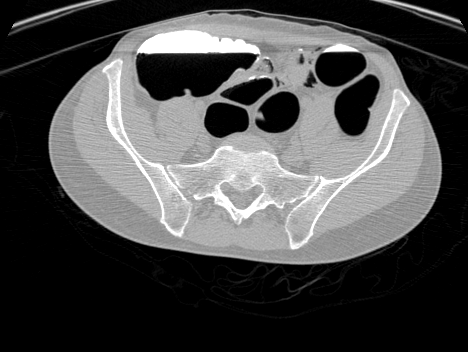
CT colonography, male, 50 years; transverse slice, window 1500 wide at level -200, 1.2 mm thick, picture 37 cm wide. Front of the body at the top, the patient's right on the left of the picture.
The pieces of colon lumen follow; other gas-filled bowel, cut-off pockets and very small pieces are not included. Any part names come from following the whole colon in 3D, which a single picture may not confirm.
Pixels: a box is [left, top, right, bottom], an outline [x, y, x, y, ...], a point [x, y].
Position: prone (lying on the front), as the fluid layers on the anterior side.
Level: about 5 cm below the iliac crests. The open lumen of the colon shows in 6 places.
1. Cecum-ascending junction, on the patient's right: [137, 30, 257, 99]; 4.6 cm wide; fluid fills about 35%, tagged (1230 HU), up to 20 mm deep, fluid at [138, 30, 257, 55].
2. Sigmoid colon, near the midline: [205, 103, 247, 136]; 2.5 cm wide; gas-filled, no fluid.
3. Cecum, near the midline: outline [261, 79, 269, 79, 271, 82, 271, 86, 249, 104, 239, 102, 221, 94, 228, 89, 230, 92, 232, 88, 235, 88, 235, 86, 238, 87, 243, 83, 246, 84, 253, 82, 254, 80]; 1.6 cm wide; gas-filled; some tagged residue lies along the wall.
4. Sigmoid colon, on the patient's left: [256, 92, 298, 132]; 2.7 cm wide; gas-filled, no fluid.
5. Sigmoid colon, on the patient's left: [316, 44, 365, 85]; 3.0 cm wide; fluid fills about 15%, tagged bright, near 1170 HU, up to 7 mm deep, fluid at [323, 44, 358, 52].
6. Junction of the sigmoid and descending colon, on the patient's left: outline [368, 75, 376, 78, 378, 88, 372, 103, 366, 108, 368, 117, 364, 128, 357, 134, 349, 134, 343, 130, 336, 117, 336, 100, 344, 90]; 2.5 cm wide; no fluid.